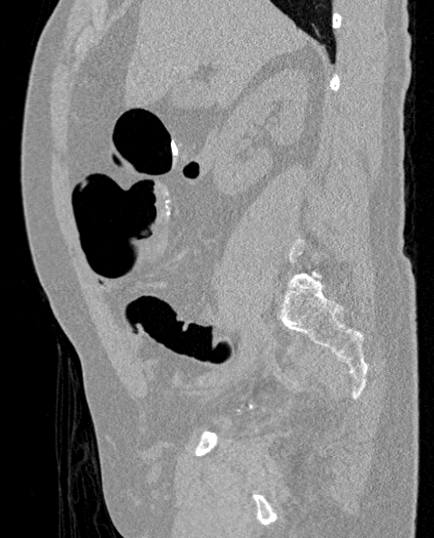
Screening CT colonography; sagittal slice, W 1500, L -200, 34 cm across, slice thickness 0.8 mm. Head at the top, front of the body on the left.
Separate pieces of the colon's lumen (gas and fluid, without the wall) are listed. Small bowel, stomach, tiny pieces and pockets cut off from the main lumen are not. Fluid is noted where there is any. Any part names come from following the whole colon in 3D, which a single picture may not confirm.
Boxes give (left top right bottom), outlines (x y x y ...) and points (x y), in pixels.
Patient supine: fluid settles along the posterior wall.
The plane lies 5 cm right of the midline. The open lumen of the colon shows in 3 places.
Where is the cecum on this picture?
Outline (94 174 107 176 125 192 141 180 151 180 165 185 169 193 168 202 163 204 168 214 157 215 158 219 140 232 145 237 128 239 134 259 130 269 116 277 93 270 82 247 74 213 75 188 79 184 81 192 89 182 87 177), 4.8 cm wide, about 5% fluid, untagged (70 HU), up to 14 mm deep, fluid at (152 181 169 220).
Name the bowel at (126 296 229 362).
Sigmoid colon, 2.6 cm wide.
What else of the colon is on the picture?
Transverse colon, (113 109 177 174), 4.0 cm wide, 5% of it is fluid, contrast-tagged, about 1040 HU, up to 6 mm deep, fluid at (170 139 177 165).